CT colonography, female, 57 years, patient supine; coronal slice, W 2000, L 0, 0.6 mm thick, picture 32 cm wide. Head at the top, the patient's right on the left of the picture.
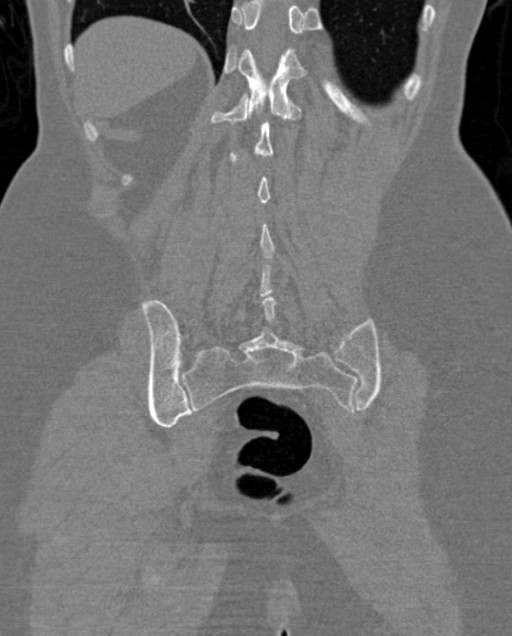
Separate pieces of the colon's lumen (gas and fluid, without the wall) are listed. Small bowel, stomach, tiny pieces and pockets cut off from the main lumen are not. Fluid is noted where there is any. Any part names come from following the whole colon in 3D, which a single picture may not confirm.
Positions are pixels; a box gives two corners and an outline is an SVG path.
Colon lumen: 2 pieces.
1. Upper rectum or lowest sigmoid colon, near the midline: x1=238 y1=398 x2=310 y2=475; 2.3 cm wide.
2. Rectum, near the midline: x1=238 y1=475 x2=278 y2=497; 1.3 cm wide.